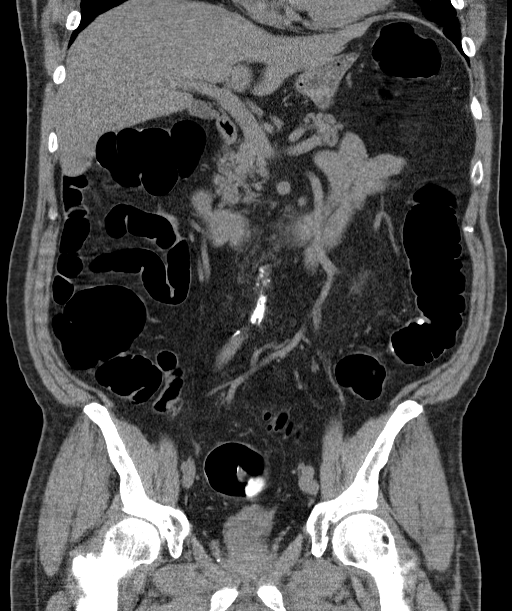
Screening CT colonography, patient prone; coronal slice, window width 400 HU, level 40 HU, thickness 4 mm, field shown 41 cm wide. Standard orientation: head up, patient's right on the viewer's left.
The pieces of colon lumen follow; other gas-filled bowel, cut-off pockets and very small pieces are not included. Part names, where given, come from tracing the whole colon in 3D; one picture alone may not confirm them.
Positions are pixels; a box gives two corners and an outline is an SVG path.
The open lumen of the colon shows in 7 places.
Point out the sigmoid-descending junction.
On the patient's left, outline M359 355L367 356L375 360L368 368L370 375L375 380L379 378L382 370L383 374L379 383V390L374 397L364 396L355 389L351 382L344 384L337 377L339 363L346 358Z, 2.1 cm wide, no fluid.
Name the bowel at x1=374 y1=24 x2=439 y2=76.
Left colic (splenic) flexure, 3.3 cm wide, filled with gas.
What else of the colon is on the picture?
Ascending colon near the cecum, on the patient's right, x1=56 y1=287 x2=143 y2=367, 5.1 cm wide, gas-filled, no fluid.
Transverse colon running into the hepatic flexure, on the patient's right, outline M185 122L202 131V148L188 172L183 174L178 166L174 168L175 180L161 194L147 189L143 171L135 175L136 184L124 183L98 159V144L108 134L113 135L117 162L122 131L133 130L140 134L160 130L172 141L174 127Z, 3.4 cm wide, gas only.
Cecum, on the patient's right, outline M136 356L147 360L149 365L154 366L160 373L156 387L142 400L135 397L146 388L145 384L122 393L113 389L109 381L103 383L98 375L100 368L106 364L125 358L132 361Z, 2.5 cm wide, gas only.
Sigmoid colon, on the patient's right, outline M226 444H235L246 448L258 457L261 465L251 467L243 465L239 460L236 462L234 482L237 488L241 487V490L235 493L215 488L206 471L207 460L211 453Z, 2.4 cm wide, gas-filled, no fluid.
Descending colon, on the patient's left, outline M430 188L446 193L451 200L446 207L452 211L448 216L454 218L451 225L457 229L455 244L459 247L451 260L459 264L462 288L455 296L461 298L462 306L456 311L459 322L453 330L452 342L436 355L430 348V359L422 358L421 363H416L401 356L392 338L412 324H437L418 303L420 296L414 289V271L404 235L408 214H415L418 210L414 207L425 203L417 199V194Z, 4.1 cm wide, gas-filled, no fluid.